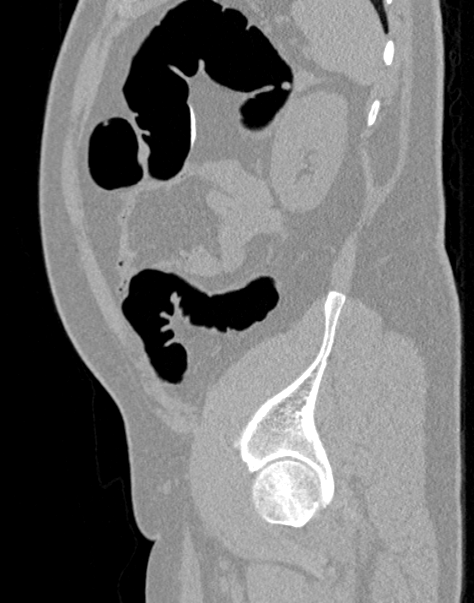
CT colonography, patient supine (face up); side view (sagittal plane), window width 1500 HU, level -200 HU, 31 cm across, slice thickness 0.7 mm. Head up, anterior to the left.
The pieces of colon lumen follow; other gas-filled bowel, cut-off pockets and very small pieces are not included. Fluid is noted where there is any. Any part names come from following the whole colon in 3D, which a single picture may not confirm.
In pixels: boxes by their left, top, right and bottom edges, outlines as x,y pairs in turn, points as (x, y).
The plane lies 8 cm left of the midline. The open lumen of the colon shows in 3 places.
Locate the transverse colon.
(l=89, t=118, r=142, b=189), 3.1 cm wide; splenic flexure running into the transverse colon, outline (188,0,211,0,221,6,222,12,240,12,246,20,245,30,256,27,289,67,291,81,280,83,282,89,289,91,271,119,250,128,243,122,241,108,257,94,272,91,274,85,235,90,212,79,202,58,197,60,195,73,189,76,168,64,187,85,185,103,193,109,195,135,180,169,163,179,153,177,149,171,151,150,142,135,149,136,151,132,138,125,139,114,129,107,123,88,134,56,150,33,170,10), 3.9 cm wide, under 5% fluid, tagged bright, near 780 HU, up to 4 mm deep, fluid at (l=190, t=114, r=195, b=146).
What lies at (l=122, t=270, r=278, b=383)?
Descending colon near the sigmoid colon, 2.7 cm wide.